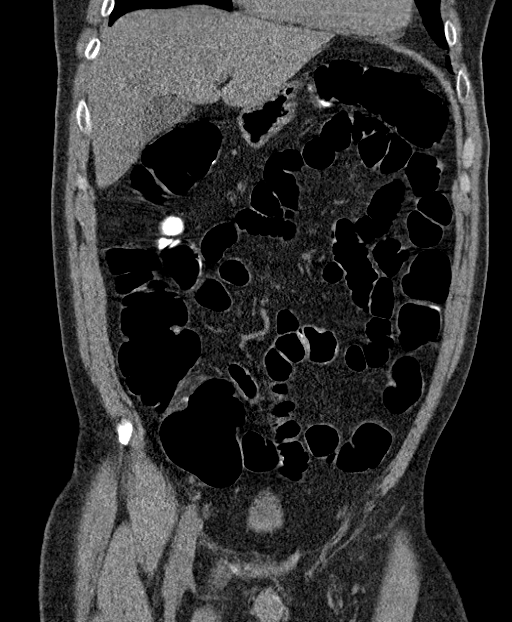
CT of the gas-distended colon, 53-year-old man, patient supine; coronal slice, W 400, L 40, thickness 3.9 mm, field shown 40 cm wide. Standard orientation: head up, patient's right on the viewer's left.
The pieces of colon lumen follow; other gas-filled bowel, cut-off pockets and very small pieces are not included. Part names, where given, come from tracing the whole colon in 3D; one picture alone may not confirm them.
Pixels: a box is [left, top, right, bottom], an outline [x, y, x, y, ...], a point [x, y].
Colon lumen: 18 pieces.
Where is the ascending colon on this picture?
On the patient's right, outline [120, 249, 144, 252, 157, 263, 156, 266, 148, 269, 149, 278, 124, 292, 119, 290, 117, 279, 134, 274, 136, 269, 129, 268, 122, 272, 113, 271, 109, 252], 1.6 cm wide, gas-filled, no fluid; on the patient's right, [119, 292, 198, 404], 4.6 cm wide, gas only; right colic (hepatic) flexure running into the ascending colon, on the patient's right, outline [138, 168, 141, 168, 151, 176, 152, 183, 155, 186, 154, 189, 152, 188, 148, 190, 147, 188, 140, 187, 136, 184, 133, 177, 134, 172], 1.2 cm wide, gas-filled, no fluid.
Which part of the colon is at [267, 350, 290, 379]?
Sigmoid colon, 1.5 cm wide, gas only.
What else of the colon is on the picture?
Right colic (hepatic) flexure, on the patient's right, outline [197, 124, 216, 129, 219, 141, 215, 154, 202, 175, 198, 177, 188, 169, 182, 171, 191, 180, 187, 187, 181, 190, 170, 189, 157, 175, 154, 167, 143, 160, 143, 154, 152, 144, 175, 130, 181, 129, 186, 136, 194, 139, 190, 127], 3.1 cm wide, filled with gas.
Transverse colon, on the patient's right, outline [163, 239, 172, 242, 180, 241, 193, 247, 195, 257, 198, 259, 198, 264, 200, 265, 200, 270, 198, 271, 197, 277, 188, 285, 180, 283, 171, 272, 167, 262, 169, 259, 168, 250, 161, 249, 158, 246], 2.2 cm wide, both gas and fluid.
Cecum near the ascending colon, on the patient's right, [161, 380, 242, 486], 5.0 cm wide, gas-filled, no fluid.
Sigmoid colon, near the midline, outline [287, 335, 295, 335, 303, 350, 302, 356, 295, 361, 291, 359, 277, 345, 278, 339], 1.4 cm wide, filled with gas.
Sigmoid colon, near the midline, [278, 403, 291, 411], 0.6 cm wide, no fluid.
Sigmoid colon, near the midline, [280, 422, 297, 436], 1.1 cm wide, gas-filled, no fluid.
Sigmoid colon, near the midline, outline [293, 443, 298, 444, 302, 450, 301, 452, 303, 454, 306, 454, 307, 459, 304, 462, 305, 467, 293, 473, 295, 474, 294, 477, 289, 473, 284, 462, 286, 460, 285, 456, 282, 453, 282, 446], 1.5 cm wide, no fluid.
Sigmoid colon, on the patient's left, outline [309, 328, 322, 336, 326, 332, 330, 333, 334, 339, 334, 346, 332, 354, 329, 358, 324, 360, 314, 359, 312, 355, 313, 351, 311, 342, 305, 331, 305, 329], 1.7 cm wide, gas-filled, no fluid.
Sigmoid colon, on the patient's left, [306, 426, 336, 455], 2.0 cm wide, no fluid.
Descending colon running into the splenic flexure, on the patient's left, outline [336, 61, 356, 65, 361, 70, 361, 81, 369, 70, 376, 69, 418, 82, 420, 86, 414, 92, 417, 96, 425, 90, 439, 100, 432, 116, 435, 118, 442, 109, 445, 111, 445, 122, 437, 137, 430, 145, 427, 139, 417, 145, 398, 130, 396, 123, 390, 123, 381, 112, 370, 110, 359, 99, 350, 102, 332, 93, 324, 95, 317, 86, 316, 72, 323, 68, 327, 75], 3.2 cm wide, no fluid.
Sigmoid colon, on the patient's left, outline [366, 425, 377, 426, 389, 434, 390, 440, 386, 450, 374, 466, 367, 465, 364, 468, 353, 470, 342, 467, 339, 463, 342, 450, 348, 446, 353, 454, 356, 453, 356, 433, 361, 427], 2.5 cm wide, gas only.
Sigmoid-descending junction, on the patient's left, outline [405, 359, 411, 360, 414, 363, 416, 371, 419, 374, 420, 385, 416, 397, 412, 399, 403, 410, 394, 411, 387, 406, 385, 395, 387, 391, 394, 391, 396, 395, 402, 394, 396, 377, 396, 367, 401, 360], 1.7 cm wide, filled with gas.
Descending colon, on the patient's left, [399, 304, 438, 346], 2.5 cm wide, no fluid.
Descending colon, on the patient's left, [403, 250, 449, 301], 2.8 cm wide, no fluid.